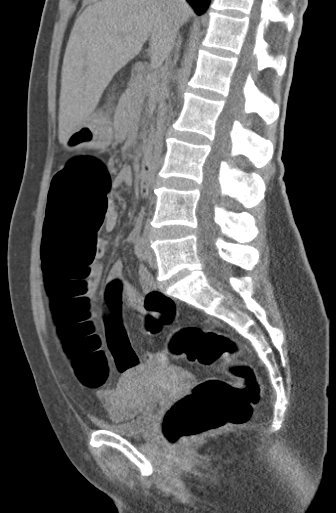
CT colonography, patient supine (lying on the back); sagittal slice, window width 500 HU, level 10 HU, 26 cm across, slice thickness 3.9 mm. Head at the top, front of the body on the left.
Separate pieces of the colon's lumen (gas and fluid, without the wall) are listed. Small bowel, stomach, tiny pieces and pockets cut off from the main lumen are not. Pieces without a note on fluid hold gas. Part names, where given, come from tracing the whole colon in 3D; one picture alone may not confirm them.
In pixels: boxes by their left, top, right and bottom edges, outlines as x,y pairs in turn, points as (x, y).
The plane lies in the midline. Colon lumen: 7 pieces.
1. Transverse colon: (l=41, t=158, r=109, b=325); 4.5 cm wide.
2. Transverse colon: outline (87,322,89,322,92,331,83,334,76,339,80,340,96,336,99,341,99,345,96,348,74,356,70,356,65,349,65,345,70,342,63,339,60,330,66,327,77,326); 1.2 cm wide.
3. Transverse colon: (l=74, t=351, r=106, b=385); 2.3 cm wide.
4. Sigmoid colon: outline (154,292,159,293,163,297,169,299,173,304,173,313,171,317,168,319,168,321,165,317,168,314,166,311,151,308,148,309,145,306,146,298,148,295); 1.4 cm wide.
5. Sigmoid colon: (l=148, t=319, r=158, b=330); 0.7 cm wide.
6. Rectum: outline (241,370,251,373,257,395,255,401,251,398,247,401,251,410,245,420,225,420,214,427,182,433,174,439,167,435,164,430,167,413,185,397,193,396,198,386,217,381,236,390,249,390,251,375,238,374); 3.3 cm wide.
7. Sigmoid colon: outline (189,329,195,329,203,334,212,334,226,339,232,348,222,351,208,361,200,360,197,356,190,358,185,351,175,351,171,346,177,334); 2.1 cm wide.